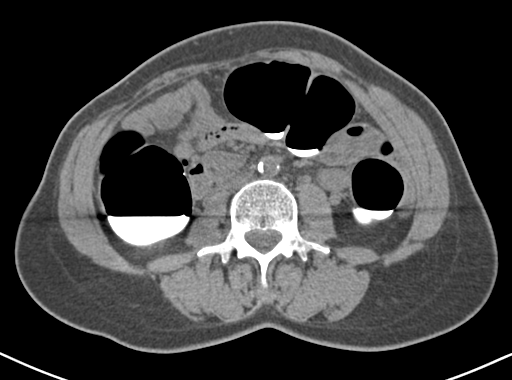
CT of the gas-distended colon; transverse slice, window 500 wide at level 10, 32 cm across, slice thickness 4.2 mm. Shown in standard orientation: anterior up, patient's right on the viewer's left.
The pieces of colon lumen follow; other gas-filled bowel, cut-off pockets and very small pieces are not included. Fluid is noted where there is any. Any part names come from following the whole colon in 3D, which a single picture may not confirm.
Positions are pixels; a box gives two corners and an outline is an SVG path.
Position: supine, as the fluid layers on the posterior side.
Level: about 4 cm above the top of the iliac crests. The open lumen of the colon shows in 4 places.
| Part | Side | Place | Width | Content |
| --- | --- | --- | --- | --- |
| ascending colon | on the patient's right | outline M122 134H134L139 138L141 143L131 149L117 161L106 168H103L102 157L106 148L114 138Z | 1.2 cm | gas |
| ascending colon | on the patient's right | x1=102 y1=147 x2=189 y2=244 | 5.2 cm | 30% of it is fluid, contrast-tagged, about 930 HU, up to 20 mm deep, fluid at x1=107 y1=213 x2=188 y2=244 |
| transverse colon | near the midline | outline M273 62L308 70L303 99L318 78L324 77L341 86L353 103L349 119L330 132L311 155H297L288 149L290 121L279 131H265L237 116L227 104L226 86L236 71Z | 3.9 cm | a little fluid, tagged bright, near 1000 HU, up to 7 mm deep, fluid at x1=288 y1=146 x2=319 y2=156 |
| descending colon | on the patient's left | x1=353 y1=160 x2=401 y2=220 | 2.9 cm | fluid fills about 15%, tagged bright, near 640 HU, up to 9 mm deep, fluid at x1=356 y1=206 x2=391 y2=220 |